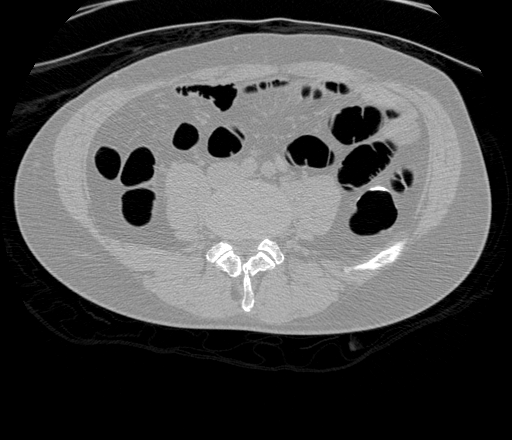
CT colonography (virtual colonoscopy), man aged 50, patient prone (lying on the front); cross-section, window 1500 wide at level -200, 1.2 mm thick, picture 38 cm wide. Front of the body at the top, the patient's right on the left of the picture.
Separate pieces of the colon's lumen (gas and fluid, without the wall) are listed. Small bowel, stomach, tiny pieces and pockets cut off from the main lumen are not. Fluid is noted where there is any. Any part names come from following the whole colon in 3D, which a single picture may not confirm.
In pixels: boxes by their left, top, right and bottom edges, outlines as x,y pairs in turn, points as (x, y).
Height: at the iliac crests. Colon lumen: 2 pieces.
Cecum, on the patient's right, at (l=122, t=189, r=153, b=225): 2.1 cm wide. Descending colon near the sigmoid colon, on the patient's left, at (l=350, t=191, r=396, b=234): 2.7 cm wide, gas-filled; some tagged residue lies along the wall.